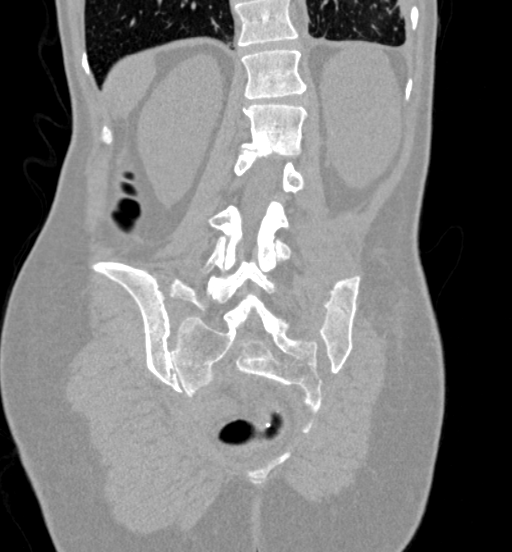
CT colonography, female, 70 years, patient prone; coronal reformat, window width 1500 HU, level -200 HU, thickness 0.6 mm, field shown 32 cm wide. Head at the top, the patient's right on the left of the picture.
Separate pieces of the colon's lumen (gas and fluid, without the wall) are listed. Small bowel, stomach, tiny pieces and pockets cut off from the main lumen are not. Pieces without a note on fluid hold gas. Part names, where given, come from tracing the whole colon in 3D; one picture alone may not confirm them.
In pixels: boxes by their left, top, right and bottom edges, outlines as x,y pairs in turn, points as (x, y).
Colon lumen: 2 pieces.
1. Colonic loop, on the patient's right: outline (126,199,136,202,138,205,138,214,131,220,130,226,125,228,117,221,114,217,114,214,119,212,121,202); 1.2 cm wide.
2. Colonic loop, near the midline: (l=220, t=420, r=251, b=442); 1.3 cm wide.